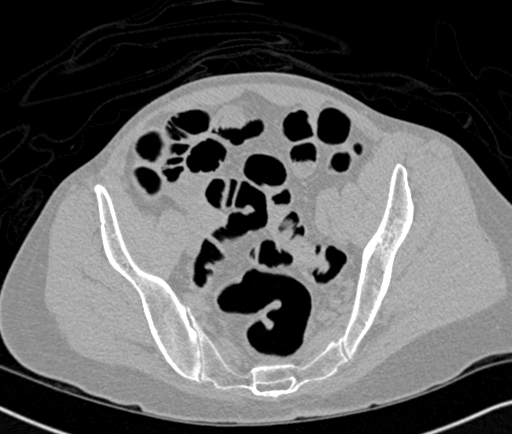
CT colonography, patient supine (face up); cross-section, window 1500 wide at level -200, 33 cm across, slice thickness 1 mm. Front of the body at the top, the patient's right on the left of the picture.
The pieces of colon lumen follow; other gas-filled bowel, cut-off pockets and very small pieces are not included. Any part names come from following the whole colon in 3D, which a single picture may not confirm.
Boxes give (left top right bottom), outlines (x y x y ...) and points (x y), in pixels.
Level: about 8 cm below the iliac crests. Colon lumen: 4 pieces.
Loop of colon, on the patient's right, at (136 168 159 192): 1.1 cm wide, gas only. Loop of colon, on the patient's right, at (137 133 160 160): 1.4 cm wide, gas only. Loop of colon, near the midline, at outline (254 269 291 278 309 295 310 308 301 343 291 353 259 351 248 338 248 330 257 322 268 331 274 327 275 322 267 314 282 306 279 298 250 312 224 310 218 302 226 288 239 284 245 274): 2.2 cm wide, filled with gas. Loop of colon, on the patient's left, at (331 153 349 171): 1.0 cm wide, gas only.
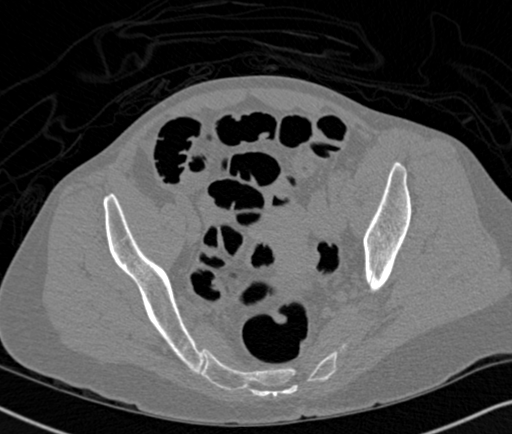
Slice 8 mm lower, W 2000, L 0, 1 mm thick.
The open lumen of the colon shows in 2 places.
Loop of colon, near the midline, at (243 284 266 302): 0.9 cm wide, no fluid. Loop of colon, near the midline, at (243 304 306 362): 2.5 cm wide, filled with gas.
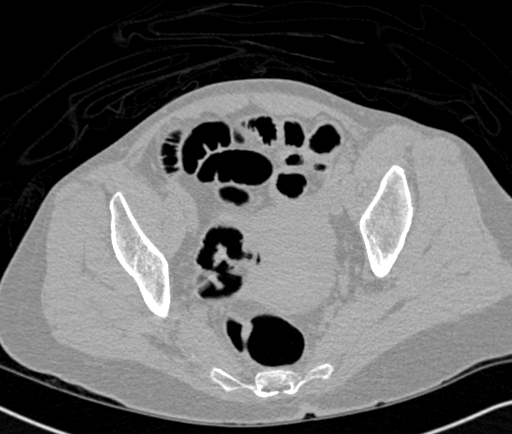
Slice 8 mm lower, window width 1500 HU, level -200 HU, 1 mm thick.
2 separate pieces of colon lumen.
Loop of colon, near the midline, at (227 321 242 350): 0.8 cm wide, no fluid. Loop of colon, near the midline, at (247 316 303 365): 3.0 cm wide, filled with gas.